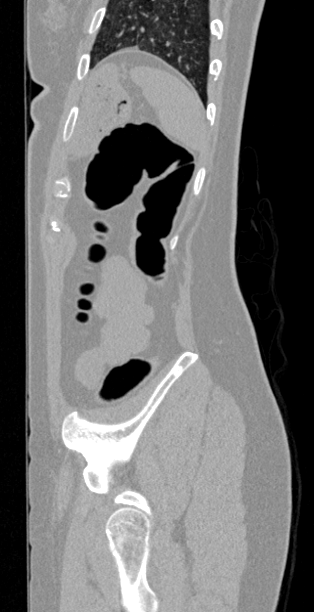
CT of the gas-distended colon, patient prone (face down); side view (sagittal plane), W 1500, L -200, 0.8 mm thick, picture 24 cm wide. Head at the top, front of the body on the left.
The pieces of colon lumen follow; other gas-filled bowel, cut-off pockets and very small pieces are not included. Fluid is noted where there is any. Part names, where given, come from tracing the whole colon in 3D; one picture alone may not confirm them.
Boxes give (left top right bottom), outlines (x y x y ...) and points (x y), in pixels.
The plane lies 10 cm left of the midline. The open lumen of the colon shows in 5 places.
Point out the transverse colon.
(79 300 90 309), 0.7 cm wide; (81 285 92 294), 0.7 cm wide; (90 245 104 261), 1.1 cm wide.
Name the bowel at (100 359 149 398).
Junction of the sigmoid and descending colon, 2.1 cm wide.
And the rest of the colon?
Descending colon running into the left colic (splenic) flexure, outline (127 124 155 127 192 157 181 165 193 164 193 169 169 231 158 239 164 252 163 271 154 275 137 264 128 248 132 239 142 234 137 219 146 210 144 196 153 184 180 168 180 160 152 177 143 168 126 197 108 208 97 207 86 192 88 168 100 153 101 141), 3.7 cm wide, under 5% fluid, untagged (50 HU), up to 7 mm deep, fluid at (128 238 136 258).